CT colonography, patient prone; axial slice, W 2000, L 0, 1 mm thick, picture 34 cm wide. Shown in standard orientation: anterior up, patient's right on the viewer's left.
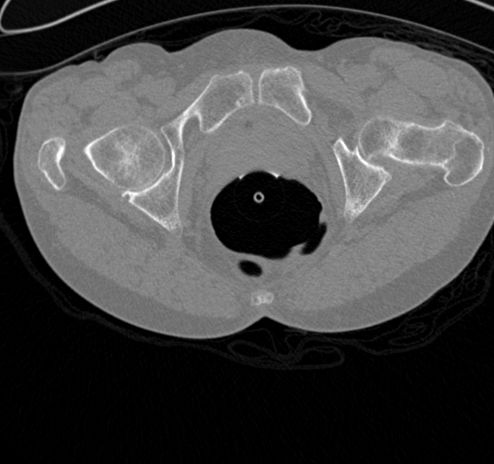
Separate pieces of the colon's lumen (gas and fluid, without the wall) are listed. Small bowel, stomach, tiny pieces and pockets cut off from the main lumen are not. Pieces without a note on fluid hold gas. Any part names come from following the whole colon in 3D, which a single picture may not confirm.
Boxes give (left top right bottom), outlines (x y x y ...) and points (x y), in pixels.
Height: about 15 cm below the top of the iliac crests. 2 separate pieces of colon lumen.
Rectum, near the midline, at (211 172 325 257): 5.5 cm wide, a trace of fluid. Rectosigmoid region, near the midline, at (241 262 260 274): 0.8 cm wide.
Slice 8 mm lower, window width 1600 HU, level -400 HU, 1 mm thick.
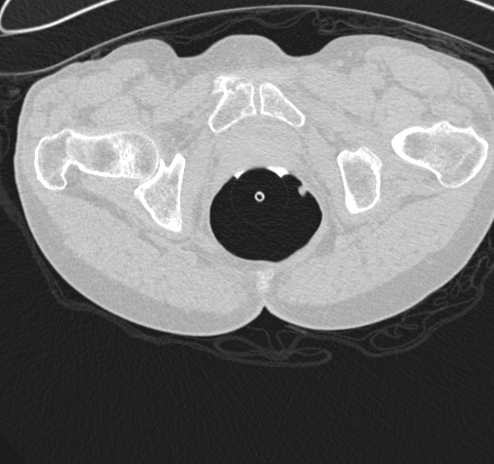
The open lumen of the colon shows in one place.
Rectum, near the midline, at (210 167 321 260): 6.0 cm wide, under 5% fluid, tagged bright, near 790 HU, fluid at (269 167 289 178).
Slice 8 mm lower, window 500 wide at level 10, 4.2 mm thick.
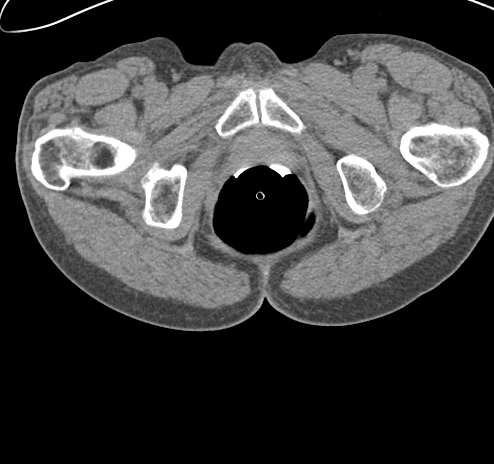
One piece of colon lumen.
Rectum, near the midline, at (215 166 307 250): 5.4 cm wide, a little fluid, contrast-tagged, about 870 HU, up to 9 mm deep, fluid at (270 166 292 178).